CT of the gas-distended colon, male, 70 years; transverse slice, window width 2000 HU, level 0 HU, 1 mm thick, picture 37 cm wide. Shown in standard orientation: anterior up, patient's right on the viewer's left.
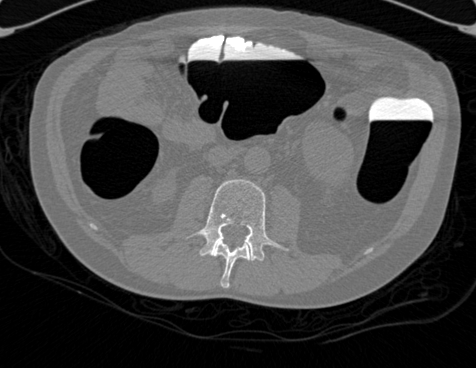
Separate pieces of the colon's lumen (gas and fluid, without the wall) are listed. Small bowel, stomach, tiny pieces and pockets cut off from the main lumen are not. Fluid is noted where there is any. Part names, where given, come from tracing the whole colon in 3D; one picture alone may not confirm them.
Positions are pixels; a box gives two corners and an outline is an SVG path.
Patient prone (face down): fluid settles along the front wall.
The slice lies about 5 cm above the top of the iliac crests. The open lumen of the colon shows in 4 places.
1. Colonic loop, on the patient's right: x1=81 y1=118 x2=158 y2=198; 4.7 cm wide.
2. Colonic loop, across the midline: x1=180 y1=34 x2=324 y2=139; 6.1 cm wide; 25% of it is fluid, tagged bright, near 840 HU, up to 24 mm deep, fluid at x1=180 y1=34 x2=302 y2=64.
3. Colonic loop, on the patient's left: x1=334 y1=109 x2=344 y2=119; 0.7 cm wide.
4. Colonic loop, on the patient's left: x1=357 y1=97 x2=432 y2=202; 4.4 cm wide; fluid fills about 25%, tagged bright, near 960 HU, up to 20 mm deep, fluid at x1=370 y1=97 x2=432 y2=122.